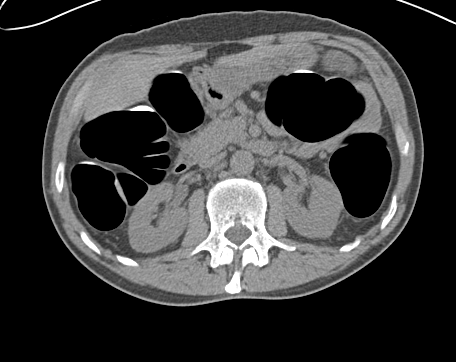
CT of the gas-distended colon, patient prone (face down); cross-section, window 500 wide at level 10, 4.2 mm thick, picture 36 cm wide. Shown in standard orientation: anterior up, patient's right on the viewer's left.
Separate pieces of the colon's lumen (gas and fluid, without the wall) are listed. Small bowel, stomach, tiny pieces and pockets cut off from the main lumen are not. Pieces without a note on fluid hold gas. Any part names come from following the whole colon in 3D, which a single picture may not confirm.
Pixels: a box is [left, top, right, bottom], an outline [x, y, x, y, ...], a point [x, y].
The slice lies about 9 cm above the top of the iliac crests. Colon lumen: 6 pieces.
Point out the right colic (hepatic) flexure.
Transverse colon running into the right colic (hepatic) flexure, on the patient's right, outline [141, 106, 152, 108, 164, 126, 157, 137, 145, 144, 164, 142, 166, 148, 135, 157, 140, 160, 163, 156, 166, 159, 164, 167, 143, 167, 162, 171, 154, 182, 147, 181, 122, 163, 102, 159, 96, 154, 90, 156, 81, 145, 85, 137, 81, 132, 89, 123, 110, 113, 129, 112], 4.0 cm wide, a little fluid, tagged bright, near 970 HU, up to 5 mm deep, fluid at [130, 106, 152, 112]; on the patient's right, outline [127, 175, 136, 178, 145, 185, 145, 190, 143, 194, 133, 203, 129, 202, 121, 180, 121, 177], 1.5 cm wide.
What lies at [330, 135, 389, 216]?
Descending colon near the left colic (splenic) flexure, 4.2 cm wide.
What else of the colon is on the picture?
Ascending colon near the right colic (hepatic) flexure, on the patient's right, [73, 166, 123, 229], 3.0 cm wide, gas-filled; some tagged residue lies along the wall.
Transverse colon, on the patient's right, [151, 74, 201, 131], 3.0 cm wide.
Transverse colon, on the patient's left, [267, 70, 356, 140], 4.4 cm wide.